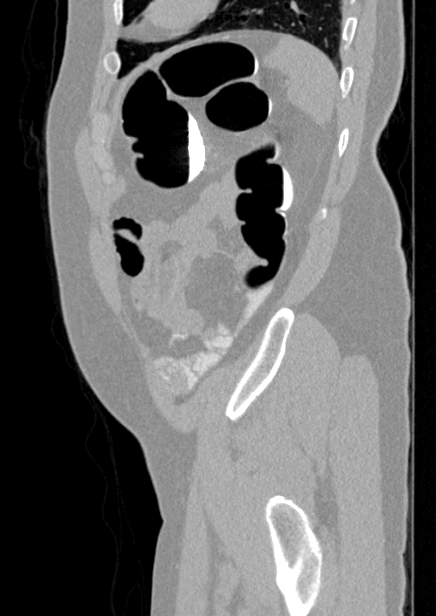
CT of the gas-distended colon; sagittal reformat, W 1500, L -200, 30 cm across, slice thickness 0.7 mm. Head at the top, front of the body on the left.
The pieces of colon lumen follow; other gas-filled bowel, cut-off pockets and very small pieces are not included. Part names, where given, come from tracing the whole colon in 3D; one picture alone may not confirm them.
Positions are pixels; a box gives two corners and an outline is an SVG path.
Position: supine (lying on the back), as the fluid layers on the back side.
The plane lies 11 cm left of the midline. 4 separate pieces of colon lumen.
1. Transverse colon: x1=123 y1=71 x2=204 y2=186; 4.2 cm wide; fluid fills about 15%, contrast-tagged, about 2740 HU, up to 13 mm deep, fluid at x1=186 y1=115 x2=204 y2=182.
2. Splenic flexure: x1=160 y1=42 x2=253 y2=96; 3.2 cm wide; gas-filled; some tagged residue lies along the wall.
3. Descending colon near the splenic flexure: x1=206 y1=82 x2=267 y2=130; 3.2 cm wide; gas, with bright residue at its wall.
4. Descending colon: outline M269 148L273 149V155L265 162L283 167L287 172L292 198L287 209L274 208L287 230L281 237L284 247L277 270L270 279L251 286L248 274L259 266L266 267L269 261L257 254L243 236L242 226L246 221L238 217L237 200L240 194L253 191L248 186L241 188L236 169L239 159Z; 2.7 cm wide; 10% of it is fluid, tagged (960 HU), up to 10 mm deep, fluid at x1=278 y1=167 x2=292 y2=209.